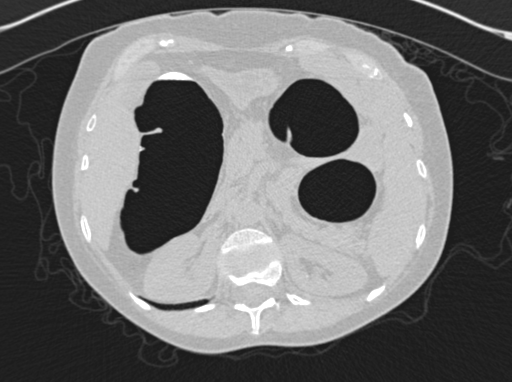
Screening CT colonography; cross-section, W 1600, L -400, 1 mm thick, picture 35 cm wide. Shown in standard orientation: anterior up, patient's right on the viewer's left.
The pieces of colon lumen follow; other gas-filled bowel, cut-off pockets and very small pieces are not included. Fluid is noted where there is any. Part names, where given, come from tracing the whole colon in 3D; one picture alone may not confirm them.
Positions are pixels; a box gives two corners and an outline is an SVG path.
Position: prone (lying on the front), as the fluid layers on the anterior side.
Height: about 12 cm above the iliac crests. The open lumen of the colon shows in 3 places.
1. Transverse colon running into the hepatic flexure, on the patient's right: x1=121 y1=72 x2=222 y2=253; 5.4 cm wide; a little fluid, contrast-tagged, about 710 HU, up to 6 mm deep, fluid at x1=156 y1=72 x2=191 y2=80.
2. Transverse colon, on the patient's left: x1=269 y1=79 x2=357 y2=156; 4.4 cm wide.
3. Descending colon, on the patient's left: x1=299 y1=160 x2=375 y2=221; 4.2 cm wide.
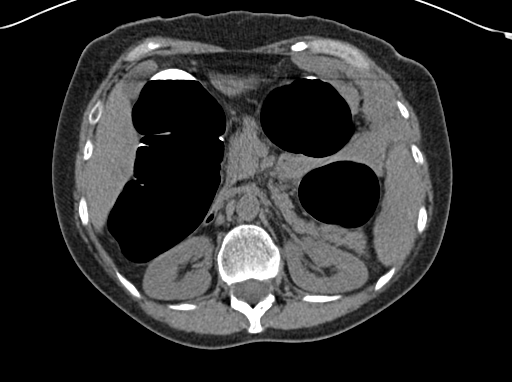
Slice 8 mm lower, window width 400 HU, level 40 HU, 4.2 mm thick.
3 separate pieces of colon lumen.
1. Transverse colon running into the hepatic flexure, on the patient's right: outline M168 69L192 76L223 114L224 128L216 136L222 143L219 180L197 225L167 248L138 261L123 251L109 219L128 183L134 182L140 188L147 184L135 175L139 148L151 147L143 138L174 133L171 129L143 133L141 129L148 117L138 111L135 121L133 118L134 107L150 78Z; 5.0 cm wide; a little fluid, contrast-tagged, about 980 HU, up to 9 mm deep, fluid at x1=150 y1=69 x2=195 y2=81.
2. Transverse colon, on the patient's left: x1=262 y1=80 x2=350 y2=156; 4.8 cm wide.
3. Descending colon, on the patient's left: x1=300 y1=162 x2=377 y2=225; 4.0 cm wide.
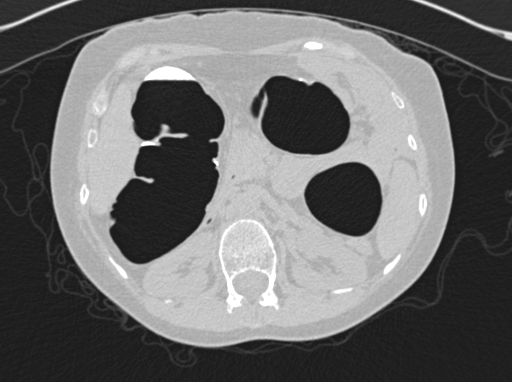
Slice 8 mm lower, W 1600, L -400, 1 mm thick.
Colon lumen: 3 pieces.
1. Transverse colon running into the hepatic flexure, on the patient's right: outline M165 66L187 72L221 111L222 129L216 137L208 139L209 143L217 144L211 161L218 175L196 228L159 256L134 262L124 255L111 235L110 229L116 222L111 215L113 205L132 179L148 184L155 180L136 174L140 148L158 147L162 138L182 139L189 135L171 132L166 123H161L158 133L150 139L135 131L132 108L137 93L151 71Z; 4.9 cm wide; 5% of it is fluid, tagged bright, near 1030 HU, up to 11 mm deep, fluid at x1=144 y1=66 x2=194 y2=81.
2. Transverse colon, on the patient's left: x1=252 y1=76 x2=349 y2=153; 4.6 cm wide.
3. Descending colon, on the patient's left: x1=305 y1=163 x2=381 y2=235; 4.6 cm wide.